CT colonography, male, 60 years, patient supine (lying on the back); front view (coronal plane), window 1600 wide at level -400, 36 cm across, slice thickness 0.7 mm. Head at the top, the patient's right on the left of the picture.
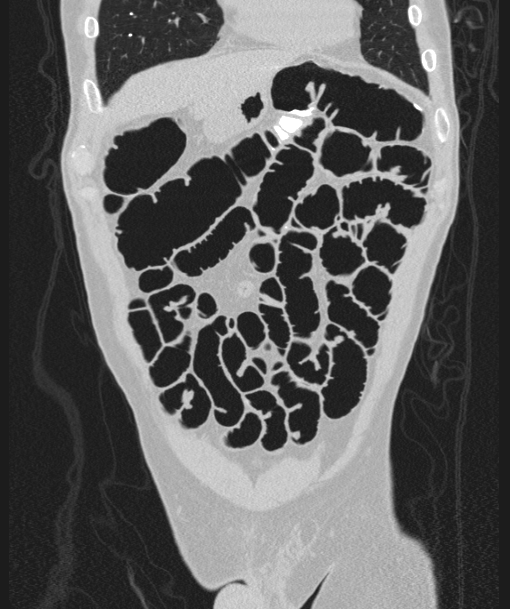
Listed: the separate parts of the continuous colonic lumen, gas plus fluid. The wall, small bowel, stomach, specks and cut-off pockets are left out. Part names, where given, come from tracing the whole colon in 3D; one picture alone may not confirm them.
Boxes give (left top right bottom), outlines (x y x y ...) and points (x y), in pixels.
The open lumen of the colon shows in 6 places.
1. Transverse colon, on the patient's right: outline (161 118 170 119 185 136 184 147 176 161 148 187 137 187 136 191 124 194 112 190 104 175 110 150 118 148 115 138 125 132 146 128); 3.7 cm wide; no fluid.
2. Transverse colon, on the patient's right: (104 195 122 212); 1.1 cm wide; no fluid.
3. Transverse colon, on the patient's right: outline (266 132 272 134 277 144 268 150 269 156 264 157 263 167 255 174 247 175 240 170 244 184 234 177 240 193 233 203 192 241 173 247 168 259 162 257 165 263 140 269 128 267 116 234 123 232 117 228 118 220 135 197 148 195 156 204 155 193 167 182 182 179 186 187 190 184 188 172 194 164 214 156 226 164 226 156 230 157 242 140 251 139 256 133 262 140); 3.9 cm wide; almost all gas.
4. Cecum, on the patient's right: (129 300 144 308); 0.5 cm wide; filled with gas.
5. Cecum, on the patient's right: outline (142 310 146 310 148 312 151 323 154 325 160 342 159 348 149 361 145 357 142 345 136 339 134 329 129 321 129 315 131 312); 1.5 cm wide; filled with gas.
6. Transverse colon near the left colic (splenic) flexure, on the patient's left: outline (307 62 342 75 358 76 367 84 377 84 378 89 393 90 420 113 420 131 413 139 401 139 399 125 394 139 379 140 376 130 366 136 351 127 334 124 332 120 339 108 327 115 331 101 322 110 318 107 326 84 320 83 316 91 312 80 304 87 310 100 305 108 275 107 271 90 276 75); 3.4 cm wide; gas-filled; some tagged residue lies along the wall.